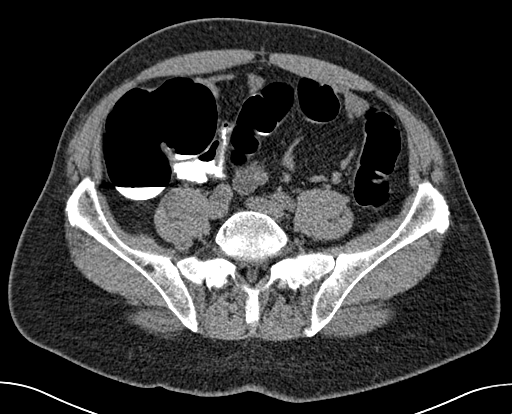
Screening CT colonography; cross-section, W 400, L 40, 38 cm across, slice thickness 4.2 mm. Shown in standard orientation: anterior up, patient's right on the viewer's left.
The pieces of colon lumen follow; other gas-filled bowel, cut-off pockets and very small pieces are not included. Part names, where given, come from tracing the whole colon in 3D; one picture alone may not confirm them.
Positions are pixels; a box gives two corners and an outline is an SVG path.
Position: supine (face up), as the fluid layers on the posterior side.
Level: about 4 cm below the iliac crests. Colon lumen: 5 pieces.
Cecum near the ascending colon, on the patient's right, at x1=105 y1=79 x2=215 y2=198: 4.7 cm wide, about 5% fluid, contrast-tagged, about 900 HU, up to 10 mm deep, fluid at x1=177 y1=153 x2=193 y2=160 and x1=117 y1=185 x2=164 y2=198. Sigmoid colon, near the midline, at outline M273 84L282 85L289 91L288 104L283 113L274 119V125L268 131L261 132L255 125L247 123L249 135L255 141V145L252 151L240 150L234 145L232 138L235 129L242 128L238 121L243 107L250 98L256 96L266 103L268 100L263 92Z: 1.9 cm wide, no fluid. Sigmoid colon, on the patient's left, at x1=299 y1=81 x2=314 y2=107: 1.0 cm wide, filled with gas. Sigmoid colon, on the patient's left, at x1=312 y1=86 x2=337 y2=120: 1.8 cm wide, no fluid. Junction of the sigmoid and descending colon, on the patient's left, at outline M381 113L391 120V127L398 132V151L390 171L369 169L374 175L369 176L367 180L379 188L386 184L387 190L381 202L364 204L357 200L355 189L358 173L365 168L362 158L369 135L366 125L371 118Z: 2.4 cm wide, no fluid.